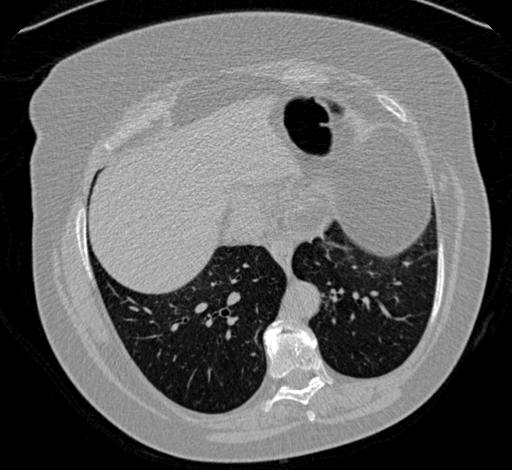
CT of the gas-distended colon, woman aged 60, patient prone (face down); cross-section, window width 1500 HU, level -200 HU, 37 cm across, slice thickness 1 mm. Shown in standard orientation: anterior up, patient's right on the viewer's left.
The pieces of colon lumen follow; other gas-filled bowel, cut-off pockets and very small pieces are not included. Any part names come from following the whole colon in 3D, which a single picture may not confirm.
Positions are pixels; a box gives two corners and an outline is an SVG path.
Level: about 24 cm above the iliac crests. One piece of colon lumen.
| Part | Side | Place | Width | Content |
| --- | --- | --- | --- | --- |
| colonic loop | near the midline | x1=284 y1=98 x2=330 y2=154 | 2.4 cm | no fluid |